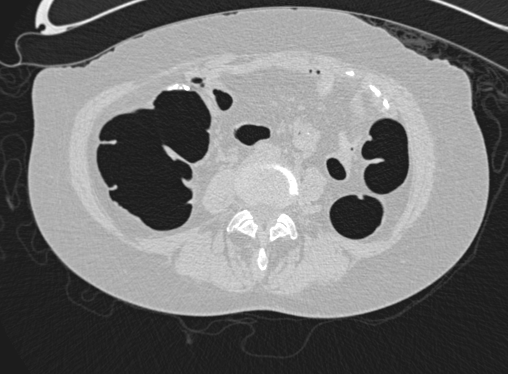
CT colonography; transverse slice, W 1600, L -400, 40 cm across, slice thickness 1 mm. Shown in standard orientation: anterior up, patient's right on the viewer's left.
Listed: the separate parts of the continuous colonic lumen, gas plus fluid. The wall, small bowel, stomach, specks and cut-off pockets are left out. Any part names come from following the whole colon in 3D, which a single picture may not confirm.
In pixels: boxes by their left, top, right and bottom edges, outlines as x,y pairs in turn, points as (x, y).
The fluid lies against the front wall of the bowel, so the patient is prone (lying on the front).
Level: about 1 cm above the iliac crests. 3 separate pieces of colon lumen.
| Part | Side | Place | Width | Content |
| --- | --- | --- | --- | --- |
| ascending colon near the cecum | on the patient's right | (l=97, t=85, r=210, b=229) | 5.0 cm | a little fluid, contrast-tagged, about 460 HU, up to 5 mm deep, fluid at (l=166, t=85, r=189, b=91) |
| descending colon | on the patient's left | (l=330, t=195, r=382, b=238) | 3.1 cm | gas-filled, no fluid |
| sigmoid colon near the descending colon | on the patient's left | (l=362, t=119, r=408, b=193) | 2.7 cm | gas only |
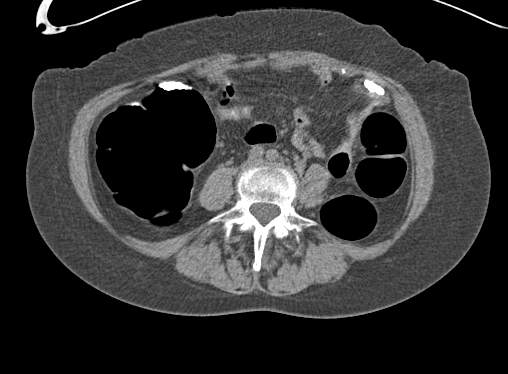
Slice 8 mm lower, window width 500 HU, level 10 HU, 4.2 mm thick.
Colon lumen: 4 pieces.
| Part | Side | Place | Width | Content |
| --- | --- | --- | --- | --- |
| ascending colon near the cecum | on the patient's right | (l=97, t=82, r=214, b=216) | 5.4 cm | a little fluid, contrast-tagged, about 1510 HU, up to 8 mm deep, fluid at (l=161, t=82, r=190, b=91) |
| descending colon near the sigmoid colon | on the patient's left | (l=321, t=196, r=374, b=239) | 3.3 cm | filled with gas |
| junction of the sigmoid and descending colon | on the patient's left | (l=357, t=159, r=405, b=196) | 2.8 cm | filled with gas |
| sigmoid colon | on the patient's left | (l=362, t=114, r=404, b=153) | 2.3 cm | no fluid |
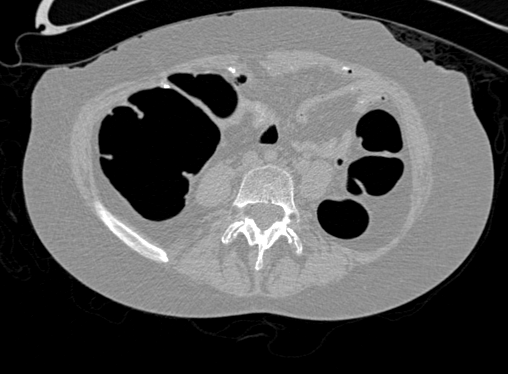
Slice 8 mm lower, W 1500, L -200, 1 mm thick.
The open lumen of the colon shows in 5 places.
| Part | Side | Place | Width | Content |
| --- | --- | --- | --- | --- |
| ascending colon near the cecum | on the patient's right | (l=99, t=84, r=219, b=220) | 5.7 cm | a little fluid, contrast-tagged, about 730 HU, up to 4 mm deep, fluid at (l=161, t=84, r=168, b=88) |
| cecum | on the patient's right | outline (174,74,189,74,194,78,198,75,208,74,220,76,235,92,236,104,233,110,224,117,217,115,200,98,189,94,168,78) | 2.4 cm | filled with gas |
| junction of the sigmoid and descending colon | on the patient's left | (l=317, t=200, r=367, b=238) | 2.9 cm | gas only |
| junction of the sigmoid and descending colon | on the patient's left | (l=347, t=156, r=402, b=195) | 2.8 cm | gas only |
| sigmoid colon | on the patient's left | (l=356, t=110, r=401, b=152) | 2.9 cm | gas-filled, no fluid |